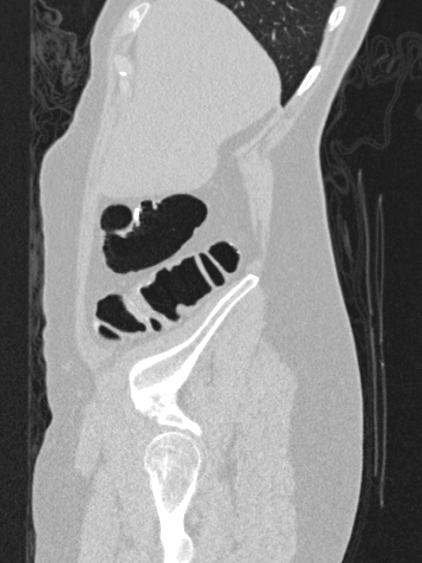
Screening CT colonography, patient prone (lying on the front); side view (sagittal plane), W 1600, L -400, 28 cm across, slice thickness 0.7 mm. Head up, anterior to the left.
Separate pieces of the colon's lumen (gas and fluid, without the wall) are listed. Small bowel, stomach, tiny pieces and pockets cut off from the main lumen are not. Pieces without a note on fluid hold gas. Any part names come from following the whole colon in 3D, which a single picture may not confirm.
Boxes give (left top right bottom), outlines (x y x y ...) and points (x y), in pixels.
The plane lies 11 cm right of the midline. 7 separate pieces of colon lumen.
Cecum at outline (108 296 118 296 118 299 122 303 124 309 138 323 142 324 144 329 137 329 133 331 120 329 97 316 98 303 100 300): 1.7 cm wide. Cecum at (100 326 117 337): 0.5 cm wide. Transverse colon at (101 205 131 231): 1.6 cm wide. Transverse colon near the hepatic flexure at outline (174 195 189 195 205 206 205 217 193 227 190 237 155 264 125 272 115 271 107 263 103 249 109 239 107 233 127 238 141 225 140 214 145 207 142 202 150 201 156 211 163 200): 3.0 cm wide, gas, with bright residue at its wall. Ascending colon near the cecum at outline (192 257 210 289 192 304 177 303 174 308 177 317 173 320 163 312 154 309 141 289 145 287 147 289 154 283 157 273 164 268 170 272 184 259): 2.5 cm wide. Ascending colon at (200 253 223 285): 0.7 cm wide. Ascending colon at outline (219 242 225 242 226 244 232 247 237 254 238 258 234 270 232 271 227 271 209 251 212 246 218 244): 1.3 cm wide.